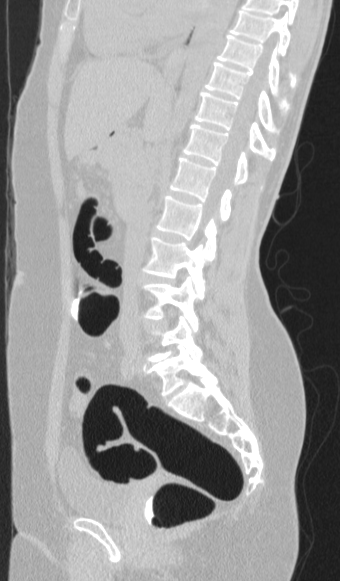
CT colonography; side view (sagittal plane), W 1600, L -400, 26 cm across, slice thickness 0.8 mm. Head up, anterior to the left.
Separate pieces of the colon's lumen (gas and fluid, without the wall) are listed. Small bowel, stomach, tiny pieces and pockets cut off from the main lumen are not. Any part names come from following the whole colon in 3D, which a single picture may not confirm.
In pixels: boxes by their left, top, right and bottom edges, outlines as x,y pairs in turn, points as (x, y).
Patient prone (lying on the front): fluid settles along the anterior wall.
The plane lies 1 cm right of the midline. 3 separate pieces of colon lumen.
Transverse colon at (l=71, t=293, r=118, b=335): 2.7 cm wide, about 15% fluid, contrast-tagged, about 1030 HU, up to 8 mm deep, fluid at (l=71, t=294, r=81, b=320). Sigmoid colon near the rectum at outline (105,386,136,392,146,402,147,410,157,408,224,449,241,474,239,493,232,499,222,499,167,470,158,454,133,436,116,404,111,411,122,428,120,436,98,443,95,451,127,444,135,452,141,449,148,453,155,467,143,477,129,476,126,482,104,478,86,453,83,423,90,402): 3.7 cm wide, gas only. Rectum at (l=153, t=484, r=213, b=526): 3.0 cm wide, gas-filled; some tagged residue lies along the wall.